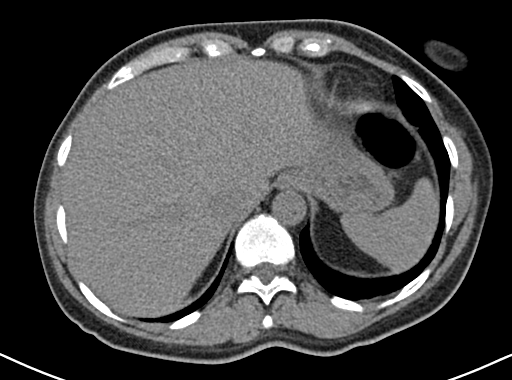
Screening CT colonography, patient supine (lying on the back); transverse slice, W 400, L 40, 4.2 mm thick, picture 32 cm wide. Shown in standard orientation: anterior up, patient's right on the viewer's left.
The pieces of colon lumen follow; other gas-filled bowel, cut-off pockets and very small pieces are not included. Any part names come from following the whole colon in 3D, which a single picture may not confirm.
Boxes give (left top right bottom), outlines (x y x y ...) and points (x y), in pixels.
The slice lies about 18 cm above the iliac crests. Colon lumen: one piece.
1. Splenic flexure, on the patient's left: outline (373 119 377 120 377 126 387 123 395 126 409 140 411 146 410 155 404 162 390 164 383 160 370 146 370 134 376 126 369 124 366 128 364 123); 2.0 cm wide; no fluid.